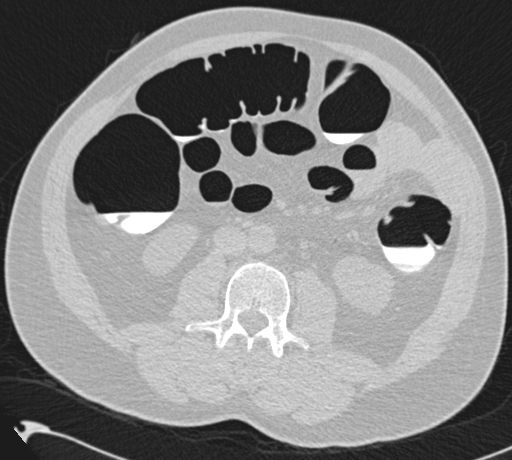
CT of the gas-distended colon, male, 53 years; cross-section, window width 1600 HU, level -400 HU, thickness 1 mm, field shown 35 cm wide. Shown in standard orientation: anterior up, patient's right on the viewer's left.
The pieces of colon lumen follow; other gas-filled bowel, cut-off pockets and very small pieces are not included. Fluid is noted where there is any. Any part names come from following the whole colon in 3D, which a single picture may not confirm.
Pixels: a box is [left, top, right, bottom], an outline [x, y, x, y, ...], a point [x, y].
The fluid lies against the posterior wall of the bowel, so the patient is supine.
Level: about 5 cm above the iliac crests. The open lumen of the colon shows in 5 places.
1. Cecum-ascending junction, on the patient's right: [74, 114, 179, 233]; 6.6 cm wide; about 10% fluid, contrast-tagged, about 650 HU, up to 16 mm deep, fluid at [101, 210, 171, 233].
2. Transverse colon, across the midline: outline [268, 44, 293, 48, 295, 63, 299, 52, 307, 57, 306, 90, 299, 106, 296, 107, 298, 99, 294, 96, 288, 109, 281, 110, 282, 97, 278, 94, 271, 112, 263, 114, 258, 109, 250, 114, 240, 99, 241, 112, 229, 118, 226, 127, 210, 129, 203, 116, 196, 126, 199, 133, 191, 139, 178, 140, 158, 117, 142, 111, 137, 104, 137, 93, 145, 82, 182, 62, 201, 58, 208, 72, 212, 68, 209, 57, 214, 54, 224, 57, 227, 50, 245, 47, 255, 54, 254, 45, 260, 45, 264, 54]; 4.1 cm wide; under 5% fluid, tagged (630 HU), up to 4 mm deep, fluid at [175, 135, 192, 140].
3. Transverse colon, on the patient's left: [319, 64, 389, 143]; 3.6 cm wide; 10% of it is fluid, contrast-tagged, about 750 HU, up to 8 mm deep, fluid at [325, 132, 364, 143].
4. Transverse colon, on the patient's left: [325, 61, 344, 86]; 0.9 cm wide.
5. Descending colon, on the patient's left: outline [412, 196, 429, 197, 445, 206, 450, 214, 446, 220, 449, 229, 442, 243, 436, 243, 423, 232, 428, 245, 428, 261, 417, 270, 404, 271, 386, 256, 378, 227, 381, 220, 386, 226, 392, 221, 394, 216, 390, 212, 393, 209, 412, 207, 415, 204, 414, 200, 410, 200]; 2.8 cm wide; fluid fills about 25%, contrast-tagged, about 620 HU, up to 19 mm deep, fluid at [383, 244, 428, 271].